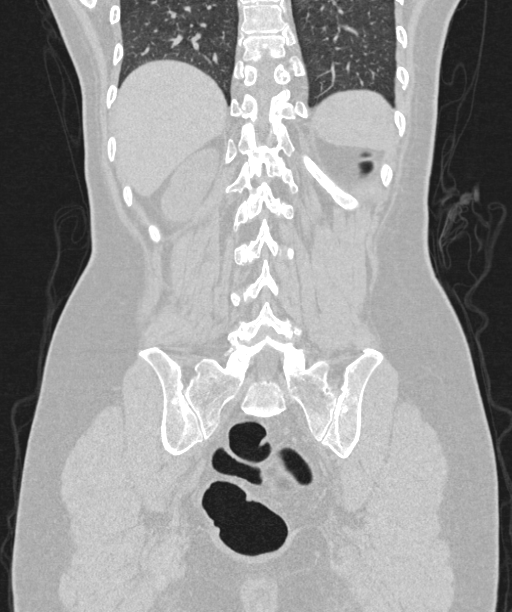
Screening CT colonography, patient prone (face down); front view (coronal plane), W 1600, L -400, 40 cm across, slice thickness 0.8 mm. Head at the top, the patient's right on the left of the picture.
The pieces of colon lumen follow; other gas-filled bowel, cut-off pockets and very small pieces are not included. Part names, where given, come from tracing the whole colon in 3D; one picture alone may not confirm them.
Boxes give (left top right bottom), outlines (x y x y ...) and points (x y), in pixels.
3 separate pieces of colon lumen.
Rectum, near the midline, at outline (215 482 237 486 244 492 246 501 258 502 278 516 286 527 280 546 253 555 237 552 228 546 220 536 220 528 203 506 204 494): 4.1 cm wide, gas only. Sigmoid colon, near the midline, at (229 423 269 461): 2.3 cm wide, gas only. Sigmoid colon, on the patient's left, at outline (289 449 295 452 306 465 310 474 310 480 308 482 304 483 299 481 295 474 287 467 285 463 286 462 283 459 282 452 283 450): 1.3 cm wide, gas only.